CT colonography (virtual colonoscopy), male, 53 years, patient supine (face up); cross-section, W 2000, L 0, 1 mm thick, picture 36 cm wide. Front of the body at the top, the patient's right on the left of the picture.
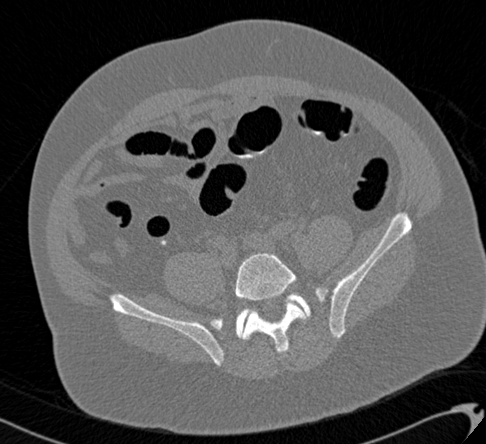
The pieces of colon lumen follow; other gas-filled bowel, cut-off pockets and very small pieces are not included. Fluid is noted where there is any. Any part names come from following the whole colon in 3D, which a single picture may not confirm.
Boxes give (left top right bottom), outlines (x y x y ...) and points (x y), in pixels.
Level: about 3 cm below the top of the iliac crests. Colon lumen: 4 pieces.
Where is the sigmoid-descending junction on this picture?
On the patient's left, outline (307 100 337 104 342 113 346 111 346 108 348 109 351 112 351 117 347 131 340 129 337 139 332 140 326 136 323 130 310 127 306 121 306 110 302 107 303 103), 2.2 cm wide, gas-filled; some tagged residue lies along the wall.
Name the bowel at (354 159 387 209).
Descending colon, 1.7 cm wide.
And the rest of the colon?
Sigmoid colon, on the patient's right, outline (228 164 242 168 245 173 244 182 235 192 225 184 223 191 230 200 229 206 215 215 207 213 200 203 200 194 204 184 213 169 218 165), 2.0 cm wide.
Sigmoid colon, near the midline, (229 107 280 153), 2.7 cm wide, gas-filled; some tagged residue lies along the wall.
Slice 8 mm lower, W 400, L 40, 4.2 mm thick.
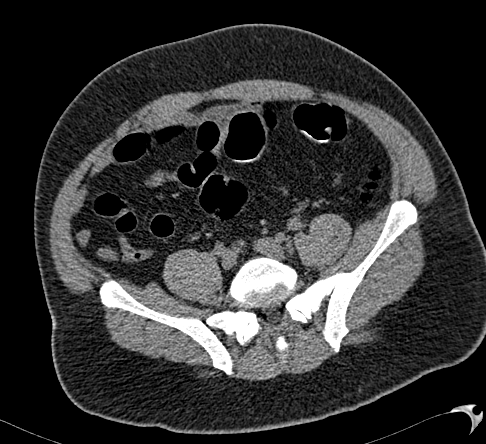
The open lumen of the colon shows in 3 places.
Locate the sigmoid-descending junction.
On the patient's left, (295 105 345 138), 1.9 cm wide, gas-filled; some tagged residue lies along the wall.
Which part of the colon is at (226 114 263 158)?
Sigmoid colon, 2.4 cm wide.
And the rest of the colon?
Sigmoid colon, on the patient's right, outline (213 176 221 178 220 180 223 186 230 192 233 189 233 184 237 184 244 192 242 201 230 214 226 214 225 209 219 205 214 204 208 208 201 202 204 187), 1.7 cm wide.
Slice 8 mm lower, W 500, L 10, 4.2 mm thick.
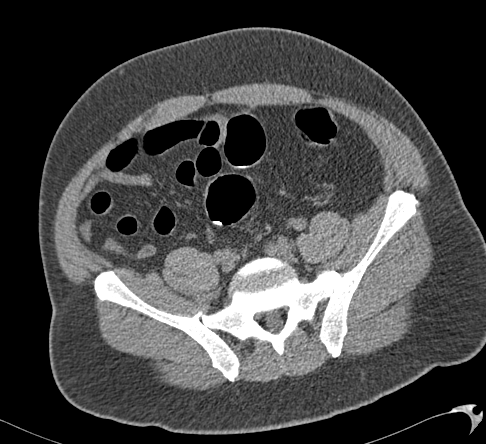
3 separate pieces of colon lumen.
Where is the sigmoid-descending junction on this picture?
On the patient's left, outline (318 109 325 110 328 119 334 125 333 135 326 134 322 138 326 142 320 142 313 139 297 122 296 116 299 112 302 115 309 111), 2.0 cm wide.
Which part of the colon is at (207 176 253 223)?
Sigmoid colon, 3.1 cm wide, gas, with bright residue at its wall.
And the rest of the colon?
Sigmoid colon, near the midline, (226 115 264 164), 2.8 cm wide.